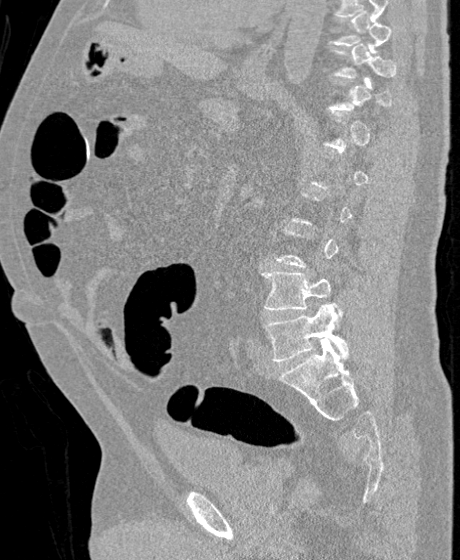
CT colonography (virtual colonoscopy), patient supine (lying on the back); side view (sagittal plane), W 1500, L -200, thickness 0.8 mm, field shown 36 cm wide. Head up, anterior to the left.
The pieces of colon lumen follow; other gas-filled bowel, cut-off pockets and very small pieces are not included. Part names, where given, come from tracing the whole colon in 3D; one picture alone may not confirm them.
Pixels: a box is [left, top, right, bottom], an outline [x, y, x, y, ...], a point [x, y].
The plane lies 2 cm left of the midline. 3 separate pieces of colon lumen.
Transverse colon at [31, 113, 90, 179]: 4.2 cm wide, a little fluid, contrast-tagged, about 680 HU, up to 5 mm deep, fluid at [85, 146, 90, 159]. Sigmoid colon at outline [173, 264, 191, 268, 195, 290, 186, 309, 178, 312, 177, 303, 172, 300, 170, 316, 158, 317, 159, 325, 170, 338, 170, 345, 163, 352, 170, 357, 157, 374, 149, 375, 135, 366, 126, 349, 124, 309, 143, 273]: 3.2 cm wide, no fluid. Rectum near the sigmoid colon at outline [186, 386, 197, 390, 195, 408, 203, 401, 205, 391, 213, 387, 252, 395, 291, 425, 294, 440, 274, 445, 254, 444, 230, 433, 194, 426, 190, 416, 185, 421, 176, 420, 168, 412, 168, 402]: 3.6 cm wide, filled with gas.